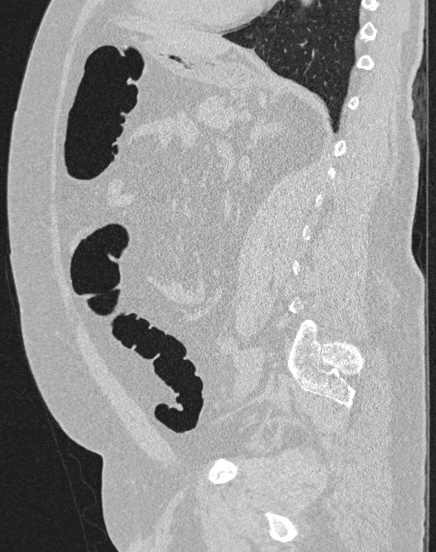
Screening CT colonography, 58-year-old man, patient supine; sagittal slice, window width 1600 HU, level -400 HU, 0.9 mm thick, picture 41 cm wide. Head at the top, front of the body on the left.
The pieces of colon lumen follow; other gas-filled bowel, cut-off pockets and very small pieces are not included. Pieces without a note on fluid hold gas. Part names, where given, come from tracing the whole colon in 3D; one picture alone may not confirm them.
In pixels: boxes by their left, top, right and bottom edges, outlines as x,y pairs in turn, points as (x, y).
The plane lies 4 cm left of the midline. Colon lumen: 3 pieces.
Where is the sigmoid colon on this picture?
Outline (110,224,117,224,125,230,127,242,118,258,110,252,106,253,107,258,117,264,119,279,111,290,118,290,118,293,112,310,101,314,88,303,100,292,75,291,71,263,81,241), 3.9 cm wide; outline (130,314,134,314,136,320,141,318,148,322,148,329,156,328,184,347,182,359,193,365,193,374,202,384,202,404,193,427,177,432,157,418,155,410,159,404,178,411,184,408,176,399,180,393,155,371,154,361,161,353,144,357,135,350,135,343,128,347,114,335,114,320), 2.7 cm wide.
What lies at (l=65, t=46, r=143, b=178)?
Transverse colon near the left colic (splenic) flexure, 4.9 cm wide.